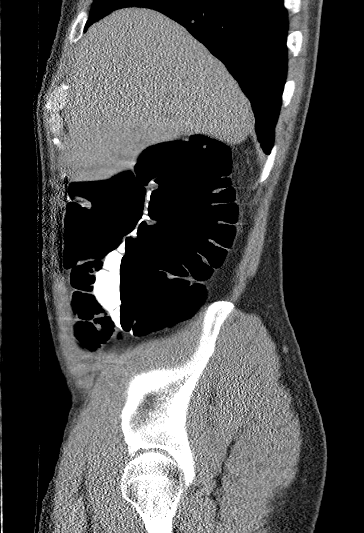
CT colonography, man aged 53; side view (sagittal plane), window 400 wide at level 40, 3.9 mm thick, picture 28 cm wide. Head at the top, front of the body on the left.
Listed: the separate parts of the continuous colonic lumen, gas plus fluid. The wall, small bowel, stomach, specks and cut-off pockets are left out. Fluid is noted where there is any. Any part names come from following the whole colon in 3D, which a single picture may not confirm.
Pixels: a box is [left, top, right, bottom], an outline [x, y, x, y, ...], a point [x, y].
Patient prone (face down): fluid settles along the front wall.
The plane lies 11 cm right of the midline. The open lumen of the colon shows in 2 places.
Colon at [64, 174, 143, 267]: 3.9 cm wide, gas-filled; some tagged residue lies along the wall. Colon at outline [192, 136, 207, 138, 203, 150, 211, 140, 229, 150, 229, 173, 218, 177, 229, 184, 210, 193, 232, 188, 233, 200, 209, 205, 235, 204, 235, 221, 215, 220, 233, 226, 234, 233, 228, 246, 206, 238, 225, 250, 216, 266, 194, 251, 211, 269, 204, 279, 195, 278, 182, 261, 187, 274, 155, 270, 168, 281, 187, 282, 187, 288, 201, 286, 202, 298, 190, 314, 135, 334, 137, 318, 125, 330, 99, 302, 97, 273, 108, 270, 108, 254, 127, 238, 139, 238, 139, 220, 148, 227, 160, 222, 143, 217, 160, 176, 144, 184, 137, 163]: 4.7 cm wide, about 10% fluid, contrast-tagged, about 960 HU, up to 26 mm deep, fluid at [94, 242, 126, 326].